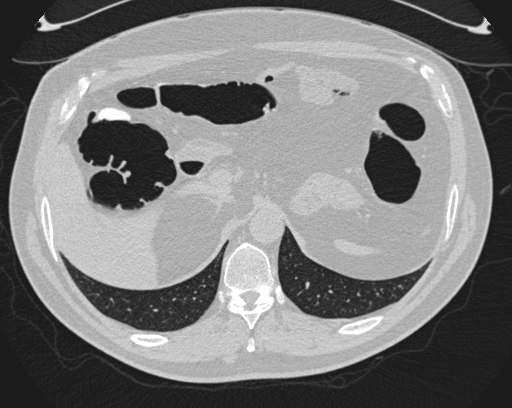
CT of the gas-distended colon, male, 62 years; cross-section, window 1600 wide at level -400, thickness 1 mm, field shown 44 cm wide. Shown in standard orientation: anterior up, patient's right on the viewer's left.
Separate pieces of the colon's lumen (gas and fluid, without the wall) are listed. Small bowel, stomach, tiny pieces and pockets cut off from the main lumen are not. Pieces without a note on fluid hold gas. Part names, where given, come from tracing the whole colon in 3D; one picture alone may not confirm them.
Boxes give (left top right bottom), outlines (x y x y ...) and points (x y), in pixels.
Position: prone (lying on the front), as the fluid layers on the front side.
The slice lies about 18 cm above the top of the iliac crests. The open lumen of the colon shows in 5 places.
Colonic loop, on the patient's right, at outline (107 108 126 113 130 124 143 124 159 133 167 147 164 155 172 160 175 169 174 179 166 185 155 181 153 185 162 190 152 199 140 197 142 205 138 207 123 208 119 202 111 206 94 200 90 186 94 175 112 170 124 184 131 175 130 170 121 170 127 163 125 159 114 167 111 153 105 165 93 164 94 160 87 161 80 151 78 140 88 126 90 113 94 113 90 120 94 124 99 113): 3.6 cm wide, about 5% fluid, contrast-tagged, about 430 HU, up to 14 mm deep, fluid at (96 108 130 123). Colonic loop, on the patient's right, at (117 88 155 107): 1.7 cm wide. Colonic loop, on the patient's right, at (160 82 274 123): 3.4 cm wide. Colonic loop, on the patient's left, at (365 133 419 202): 4.0 cm wide. Colonic loop, on the patient's left, at (380 104 424 139): 2.6 cm wide.